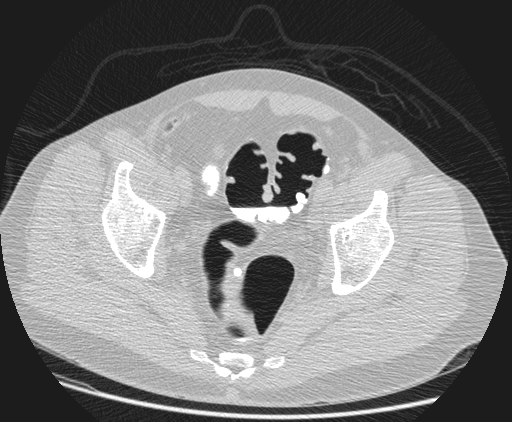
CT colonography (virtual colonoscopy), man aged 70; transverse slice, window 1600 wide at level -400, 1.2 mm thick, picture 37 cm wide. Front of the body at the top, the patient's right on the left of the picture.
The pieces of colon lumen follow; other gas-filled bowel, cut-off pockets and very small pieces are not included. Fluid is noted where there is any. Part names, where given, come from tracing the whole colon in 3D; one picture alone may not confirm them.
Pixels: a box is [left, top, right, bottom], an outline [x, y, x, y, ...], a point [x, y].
Patient supine: fluid settles along the posterior wall.
The slice lies about 12 cm below the iliac crests. Colon lumen: 3 pieces.
| Part | Side | Place | Width | Content |
| --- | --- | --- | --- | --- |
| sigmoid colon near the rectum | near the midline | outline [233, 222, 239, 222, 252, 228, 250, 230, 253, 232, 254, 237, 247, 242, 249, 243, 241, 245, 227, 238, 218, 240, 218, 243, 226, 251, 229, 251, 231, 255, 227, 257, 222, 264, 223, 267, 220, 268, 223, 270, 222, 275, 218, 279, 212, 280, 209, 278, 210, 273, 205, 266, 204, 254, 206, 253, 204, 251, 208, 244, 206, 243, 211, 239, 209, 237, 214, 234, 211, 233, 213, 231] | 1.5 cm | gas |
| sigmoid colon | near the midline | outline [297, 133, 310, 135, 314, 139, 311, 149, 320, 149, 325, 157, 319, 176, 300, 175, 311, 182, 304, 190, 307, 196, 301, 209, 290, 212, 281, 222, 240, 218, 226, 194, 227, 185, 236, 182, 234, 176, 227, 175, 232, 159, 244, 145, 252, 143, 258, 147, 251, 150, 265, 159, 258, 164, 262, 170, 267, 169, 260, 197, 264, 206, 269, 206, 275, 195, 272, 186, 275, 194, 281, 193, 275, 179, 283, 176, 276, 168, 277, 163, 283, 163, 279, 157, 292, 163, 296, 160, 291, 152, 279, 150, 278, 141, 285, 134] | 2.3 cm | fluid fills about 20%, contrast-tagged, about 1120 HU, fluid at outline [301, 191, 306, 198, 301, 209, 297, 212, 290, 212, 281, 222, 270, 220, 262, 221, 255, 217, 251, 220, 242, 219, 231, 208, 236, 205, 237, 207, 238, 205, 242, 207, 245, 205, 256, 205, 258, 207, 263, 205, 265, 207, 270, 204, 276, 204, 277, 207, 282, 204, 286, 206, 292, 205, 298, 201, 297, 192] |
| upper rectum or lowest sigmoid colon | near the midline | outline [265, 256, 280, 257, 288, 261, 292, 266, 293, 275, 276, 312, 260, 333, 254, 311, 246, 305, 243, 298, 247, 295, 243, 289, 247, 287, 244, 285, 249, 265, 258, 258, 267, 257] | 3.1 cm | gas |
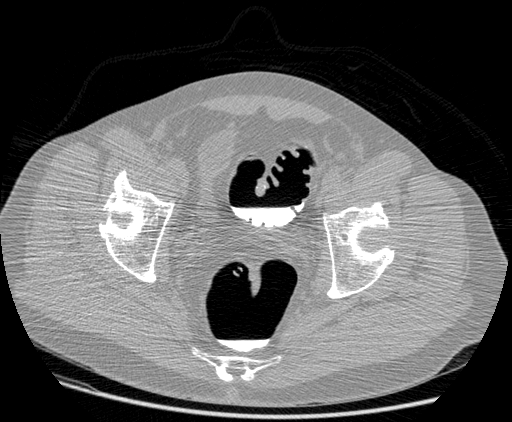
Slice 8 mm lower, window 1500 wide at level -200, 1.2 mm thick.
2 separate pieces of colon lumen.
| Part | Side | Place | Width | Content |
| --- | --- | --- | --- | --- |
| rectum | near the midline | [207, 261, 296, 350] | 3.9 cm | about 10% fluid, tagged bright, near 1180 HU, up to 10 mm deep, fluid at [218, 337, 269, 350] |
| sigmoid colon | near the midline | outline [302, 149, 307, 151, 312, 161, 308, 168, 301, 170, 309, 178, 304, 183, 308, 192, 299, 200, 303, 203, 300, 210, 287, 223, 269, 228, 257, 226, 234, 212, 230, 187, 242, 162, 259, 160, 263, 164, 264, 169, 255, 179, 252, 192, 259, 198, 270, 188, 268, 177, 274, 187, 280, 185, 272, 172, 273, 167, 278, 172, 284, 170, 277, 158, 285, 160, 284, 151, 298, 158, 300, 152, 297, 150] | 2.6 cm | 30% of it is fluid, tagged (1200 HU), up to 19 mm deep, fluid at [232, 203, 303, 228] |
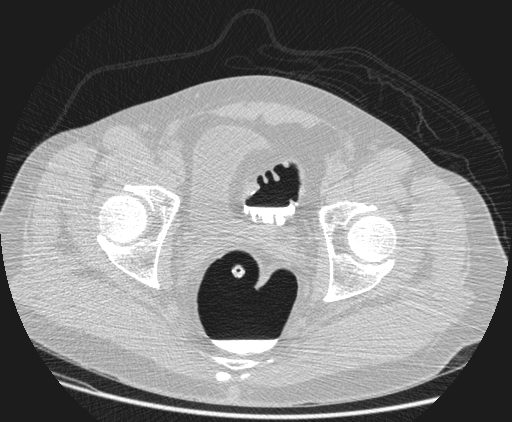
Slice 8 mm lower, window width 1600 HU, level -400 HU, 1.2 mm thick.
Colon lumen: 2 pieces.
| Part | Side | Place | Width | Content |
| --- | --- | --- | --- | --- |
| rectum | near the midline | [198, 251, 297, 354] | 4.7 cm | fluid fills about 10%, contrast-tagged, about 1170 HU, up to 12 mm deep, fluid at [212, 338, 276, 354] |
| sigmoid colon | near the midline | outline [277, 165, 284, 168, 292, 165, 297, 170, 296, 204, 293, 213, 286, 215, 281, 223, 275, 220, 265, 222, 259, 216, 252, 217, 246, 213, 244, 207, 247, 200, 261, 187, 258, 182, 259, 176, 267, 184, 269, 178, 266, 172, 269, 171, 275, 182, 280, 180, 280, 176, 274, 170] | 2.7 cm | fluid fills about 35%, contrast-tagged, about 1080 HU, up to 17 mm deep, fluid at [244, 200, 296, 223] |